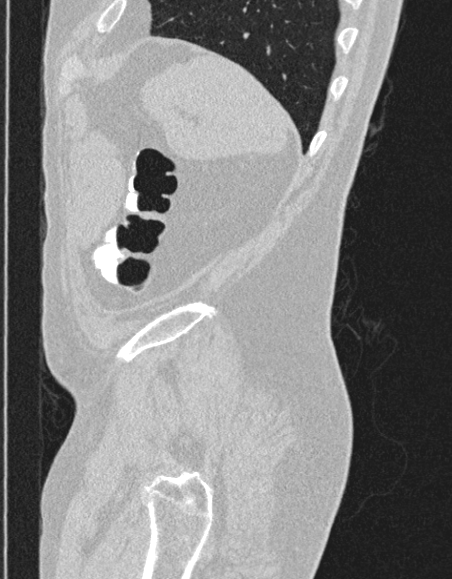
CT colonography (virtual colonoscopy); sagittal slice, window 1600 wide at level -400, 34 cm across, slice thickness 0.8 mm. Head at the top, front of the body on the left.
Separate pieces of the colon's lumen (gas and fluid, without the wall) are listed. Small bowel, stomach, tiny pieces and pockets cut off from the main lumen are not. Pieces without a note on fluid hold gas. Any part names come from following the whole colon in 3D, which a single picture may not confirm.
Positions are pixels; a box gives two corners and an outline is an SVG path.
The fluid lies against the front wall of the bowel, so the patient is prone (lying on the front).
The plane lies 13 cm left of the midline. Colon lumen: 3 pieces.
1. Colon: x1=95 y1=257 x2=149 y2=285; 1.9 cm wide; about 40% fluid, tagged bright, near 820 HU, up to 21 mm deep, fluid at x1=95 y1=261 x2=121 y2=284.
2. Colon: outline M129 215H137L144 221H158L163 224V228L156 236L157 243L153 249L149 252L132 251L125 246L117 249H97L107 243L104 240L107 231L121 225L126 229L129 228L131 223L127 218Z; 2.2 cm wide; about 20% fluid, tagged (700 HU), up to 18 mm deep, fluid at x1=97 y1=227 x2=119 y2=249.
3. Colon: x1=125 y1=149 x2=176 y2=212; 2.4 cm wide; 15% of it is fluid, contrast-tagged, about 800 HU, up to 11 mm deep, fluid at x1=125 y1=178 x2=139 y2=210.